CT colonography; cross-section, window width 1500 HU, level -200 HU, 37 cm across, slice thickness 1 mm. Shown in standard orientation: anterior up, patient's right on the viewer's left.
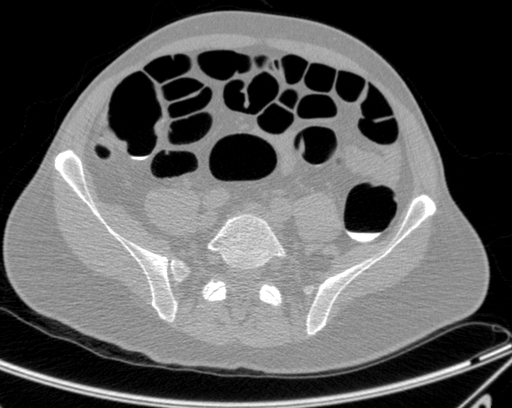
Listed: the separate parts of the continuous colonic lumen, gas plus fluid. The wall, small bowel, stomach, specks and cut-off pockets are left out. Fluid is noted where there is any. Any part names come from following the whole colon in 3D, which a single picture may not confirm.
Boxes give (left top right bottom), outlines (x y x y ...) and points (x y), in pixels.
Position: supine (lying on the back), as the fluid layers on the posterior side.
The slice lies about 4 cm below the iliac crests. 4 separate pieces of colon lumen.
1. Colonic loop, on the patient's right: (109 72 160 159); 3.4 cm wide; a little fluid, tagged bright, near 610 HU, up to 4 mm deep, fluid at (132 155 146 159).
2. Colonic loop, near the midline: (210 134 275 180); 3.2 cm wide.
3. Colonic loop, on the patient's left: outline (310 127 320 127 329 129 333 133 335 139 334 145 327 154 327 157 323 161 318 163 310 162 304 157 306 145 304 137 301 133 296 146 295 144 297 136 304 130); 2.0 cm wide.
4. Colonic loop, on the patient's left: (345 184 395 241); 3.3 cm wide; fluid fills about 15%, contrast-tagged, about 870 HU, up to 9 mm deep, fluid at (348 229 380 241).